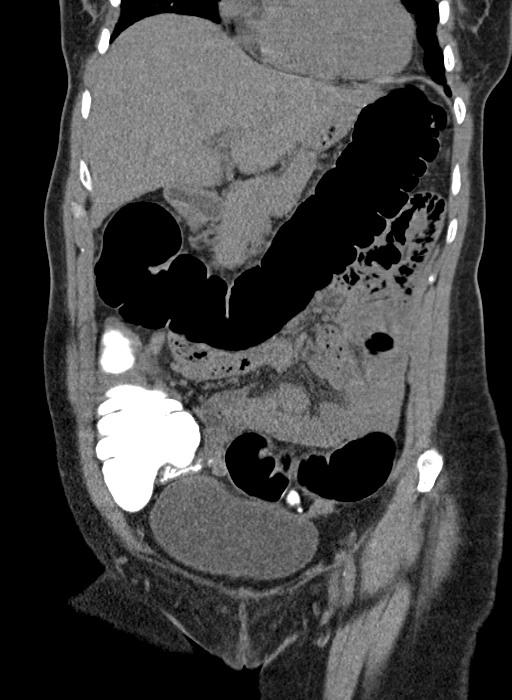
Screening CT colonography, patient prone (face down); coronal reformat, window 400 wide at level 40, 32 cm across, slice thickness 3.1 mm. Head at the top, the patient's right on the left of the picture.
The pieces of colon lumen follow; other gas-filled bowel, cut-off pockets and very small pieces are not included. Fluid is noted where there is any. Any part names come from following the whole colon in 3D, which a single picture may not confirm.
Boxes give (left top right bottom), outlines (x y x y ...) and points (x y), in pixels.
Colon lumen: 5 pieces.
1. Transverse colon running into the hepatic flexure, across the midline: outline (411 91 443 115 441 124 434 110 427 115 427 127 437 132 430 137 435 154 416 156 424 169 409 174 416 179 409 190 397 188 405 201 392 215 376 209 384 221 380 231 372 232 366 245 352 243 353 259 268 336 238 347 216 345 171 327 171 316 158 327 130 320 121 311 125 300 111 305 101 295 96 267 107 265 102 259 107 228 128 206 150 203 174 221 179 245 146 265 145 272 151 278 168 273 181 256 200 262 205 283 216 278 225 285 222 318 228 322 236 280 263 269 280 230 317 195 321 180 354 141 362 111); 4.3 cm wide.
2. Cecum, on the patient's right: outline (121 386 175 401 179 409 169 412 176 420 189 417 198 433 187 464 162 462 155 471 149 497 137 510 127 510 116 501 103 470 114 457 100 458 98 453 99 445 108 437 99 429 100 422 123 410 121 407 100 412 100 407 114 397 112 390); 4.1 cm wide; fluid-filled, almost no gas, tagged bright, near 930 HU.
3. Ascending colon, on the patient's right: (104 335 130 370); 1.4 cm wide; fluid-filled, almost no gas, contrast-tagged, about 980 HU.
4. Sigmoid colon, near the midline: outline (245 435 255 435 261 440 254 456 254 464 258 467 272 462 272 467 265 477 265 483 267 484 275 477 281 477 285 481 278 497 270 498 251 493 240 487 234 480 227 464 227 453 235 440); 1.7 cm wide.
5. Sigmoid colon near the descending colon, on the patient's left: outline (373 435 384 436 392 448 389 469 372 492 351 499 326 496 311 488 305 478 301 479 301 467 305 470 311 458 323 459 328 471 333 454 353 441 366 440); 3.2 cm wide.